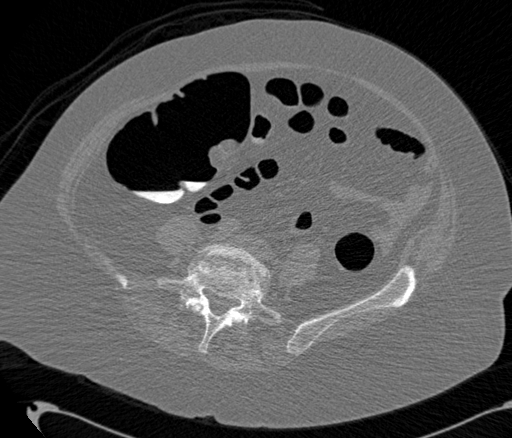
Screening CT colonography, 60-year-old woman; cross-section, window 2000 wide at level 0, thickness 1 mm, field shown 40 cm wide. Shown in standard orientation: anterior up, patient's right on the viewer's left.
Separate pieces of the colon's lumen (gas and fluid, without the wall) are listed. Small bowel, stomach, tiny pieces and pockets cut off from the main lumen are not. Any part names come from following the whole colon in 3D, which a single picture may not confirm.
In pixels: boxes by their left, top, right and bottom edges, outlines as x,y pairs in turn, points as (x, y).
Patient supine (face up): fluid settles along the back wall.
The slice lies about 1 cm below the iliac crests. Colon lumen: 2 pieces.
Stretch from the ascending colon to the cecum, on the patient's right, at outline (226,72,238,73,248,82,249,123,241,141,224,138,208,148,209,164,216,170,203,186,194,191,184,189,172,202,158,202,134,193,113,177,107,152,115,135,128,122,149,112,155,127,156,109,161,103,173,100,174,95,183,98,185,93,181,89,196,80): 5.8 cm wide, about 5% fluid, tagged (960 HU), fluid at outline (183,180,206,181,206,183,194,191,184,189,182,195,172,202,154,201,133,192,133,190,157,191,173,190,177,189,178,187,179,189,184,188,185,186). Sigmoid-descending junction, on the patient's left, at (l=335, t=233, r=373, b=269): 2.7 cm wide, no fluid.